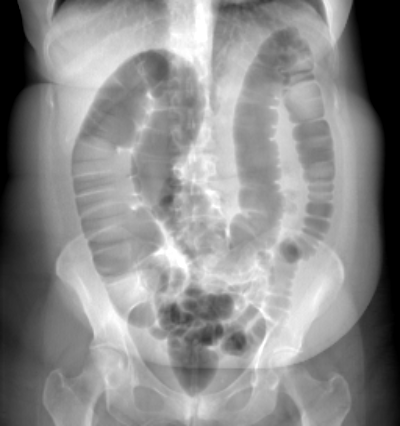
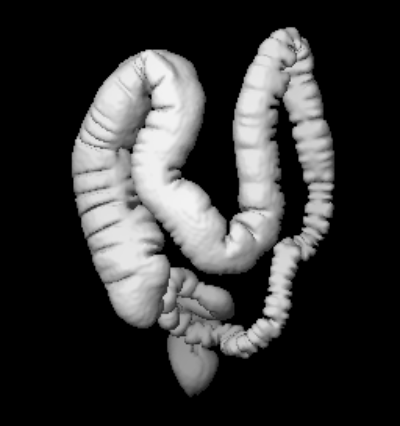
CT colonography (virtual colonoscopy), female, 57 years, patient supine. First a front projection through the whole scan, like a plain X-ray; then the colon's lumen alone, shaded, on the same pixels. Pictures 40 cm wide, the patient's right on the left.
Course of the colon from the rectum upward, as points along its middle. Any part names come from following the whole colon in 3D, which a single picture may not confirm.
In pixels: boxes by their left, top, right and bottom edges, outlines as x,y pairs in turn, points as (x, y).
Rectum: (189, 386), (188, 351), (195, 318), (187, 310).
Upper rectum or lowest sigmoid colon: (187, 310), (215, 307), (216, 299).
Sigmoid colon: (216, 299), (182, 280), (163, 297), (168, 315), (183, 325), (220, 335), (237, 342), (249, 344), (277, 321), (278, 282).
Sigmoid-descending junction: (278, 282), (288, 249), (308, 241), (315, 225).
Descending colon: (315, 225), (320, 185), (314, 148), (305, 110), (298, 71), (296, 50).
Splenic flexure: (296, 50), (275, 50), (267, 66).
Transverse colon: (267, 66), (254, 105), (253, 143), (258, 183), (263, 220), (238, 250), (207, 239), (182, 211), (156, 182), (165, 145), (182, 110), (180, 89).
Hepatic flexure: (180, 89), (157, 66), (127, 89).
Ascending colon: (127, 89), (112, 122), (106, 158), (116, 196), (112, 234), (134, 263).
Cecum-ascending junction: (134, 263), (151, 296).
Cecum: (151, 296), (137, 293).
Length along the centre, lowest rectum to cecum: 167 cm. It holds 1,860 mL of gas and 240 mL of fluid. Most fluid lies in the ascending colon (150 mL). The lumen is widest in the ascending colon (4.9 cm). Above the top of the iliac crests, the splenic flexure rises 19 cm and the hepatic flexure 16 cm. The transverse colon reaches down to 3 cm below the top of the iliac crests.